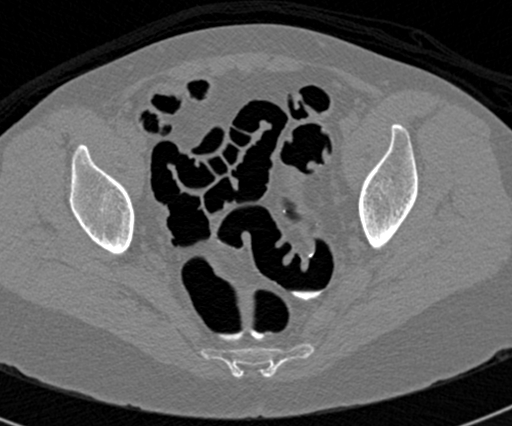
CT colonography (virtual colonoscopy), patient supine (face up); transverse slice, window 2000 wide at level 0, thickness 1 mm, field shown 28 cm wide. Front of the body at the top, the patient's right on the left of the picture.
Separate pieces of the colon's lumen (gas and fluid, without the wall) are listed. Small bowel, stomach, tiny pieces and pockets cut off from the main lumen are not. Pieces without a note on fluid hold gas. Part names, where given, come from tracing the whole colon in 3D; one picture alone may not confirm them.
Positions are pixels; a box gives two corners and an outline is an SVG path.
Level: about 9 cm below the iliac crests. 4 separate pieces of colon lumen.
| Part | Side | Place | Width | Content |
| --- | --- | --- | --- | --- |
| rectum near the sigmoid colon | - | outline M197 258L205 261L213 274L226 282L233 291L239 330L246 329V333L238 339L218 337L196 309L184 283L182 271L189 261Z | 2.2 cm | 10% of it is fluid, tagged (540 HU), up to 7 mm deep, fluid at x1=216 y1=329 x2=246 y2=340 |
| sigmoid colon | near the midline | outline M256 206L267 211L280 234L273 246L276 249L285 243L290 246L281 258L283 266H288L296 254L299 269L305 273L316 251V241L326 245L332 268L318 295L300 298L291 288L261 272L247 229L240 232L241 245L238 247L219 237V229L231 212Z | 1.5 cm | 5% of it is fluid, tagged bright, near 900 HU, up to 7 mm deep, fluid at x1=292 y1=288 x2=322 y2=299 |
| rectosigmoid region | near the midline | x1=251 y1=290 x2=287 y2=339 | 1.7 cm | 15% of it is fluid, tagged bright, near 590 HU, up to 6 mm deep, fluid at x1=251 y1=329 x2=277 y2=339 |
| sigmoid colon | near the midline | outline M307 124L319 126V132L328 138L330 150L325 144L320 152L322 162H317L314 159L308 160L305 164V169L309 172H304L295 165L284 162L281 153L285 142L288 144L293 142V131Z | 1.7 cm | gas |